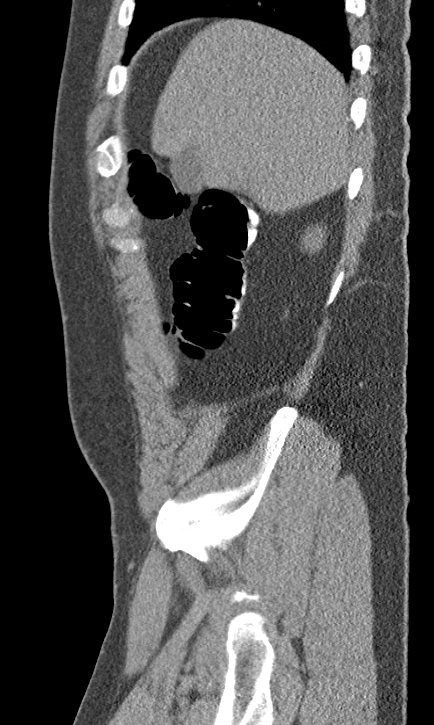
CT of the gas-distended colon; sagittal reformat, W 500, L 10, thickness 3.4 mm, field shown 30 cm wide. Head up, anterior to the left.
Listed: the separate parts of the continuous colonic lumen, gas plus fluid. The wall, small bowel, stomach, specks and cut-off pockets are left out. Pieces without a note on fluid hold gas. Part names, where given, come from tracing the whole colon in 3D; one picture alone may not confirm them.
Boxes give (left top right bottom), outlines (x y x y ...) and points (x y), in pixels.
Patient supine (lying on the back): fluid settles along the posterior wall.
The plane lies 11 cm right of the midline. The open lumen of the colon shows in 3 places.
1. Transverse colon: outline (142 157 147 157 152 162 154 171 135 192 131 194 130 183 133 178 132 166 134 162); 1.4 cm wide.
2. Transverse colon: (135 174 173 217); 2.2 cm wide.
3. Ascending colon: outline (208 190 250 206 259 219 248 246 224 247 240 253 239 258 230 253 219 254 239 263 242 270 238 296 221 293 224 300 237 300 239 310 236 318 218 318 233 320 235 324 227 331 209 328 209 332 221 336 213 346 187 339 185 329 176 323 175 304 187 309 193 305 187 299 175 297 175 284 193 282 172 279 171 275 171 268 182 256 188 255 198 262 194 253 204 250 192 222 196 208 202 213 214 207 214 202 200 201); 3.1 cm wide; 5% of it is fluid, contrast-tagged, about 360 HU, up to 11 mm deep, fluid at (244 205 259 246) and (229 302 239 318).